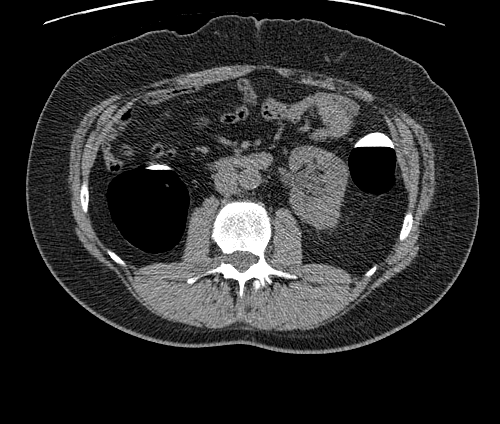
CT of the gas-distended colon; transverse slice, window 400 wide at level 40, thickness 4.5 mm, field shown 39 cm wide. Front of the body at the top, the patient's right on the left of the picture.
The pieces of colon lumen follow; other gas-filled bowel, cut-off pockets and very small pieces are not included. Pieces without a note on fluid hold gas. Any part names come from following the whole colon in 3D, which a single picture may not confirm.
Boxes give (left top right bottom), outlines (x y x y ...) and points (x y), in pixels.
Patient prone (face down): fluid settles along the front wall.
The slice lies about 7 cm above the iliac crests. 2 separate pieces of colon lumen.
1. Ascending colon, on the patient's right: (109 165 188 251); 4.5 cm wide; under 5% fluid, tagged (750 HU), up to 5 mm deep, fluid at (145 165 167 170).
2. Descending colon, on the patient's left: (349 133 394 191); 3.4 cm wide; 20% of it is fluid, contrast-tagged, about 760 HU, up to 13 mm deep, fluid at (356 133 392 149).